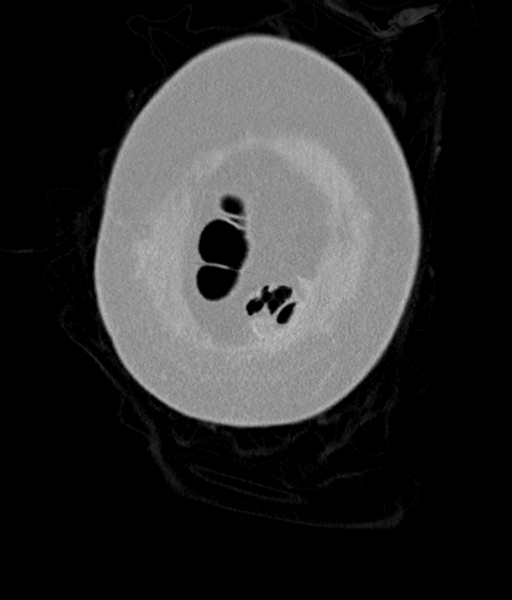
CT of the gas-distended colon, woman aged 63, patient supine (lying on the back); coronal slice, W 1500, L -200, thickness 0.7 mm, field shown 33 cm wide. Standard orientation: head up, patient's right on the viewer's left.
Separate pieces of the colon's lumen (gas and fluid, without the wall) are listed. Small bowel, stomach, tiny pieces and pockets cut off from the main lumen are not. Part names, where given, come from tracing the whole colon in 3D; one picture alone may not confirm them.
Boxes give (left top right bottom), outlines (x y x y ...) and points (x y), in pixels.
2 separate pieces of colon lumen.
| Part | Side | Place | Width | Content |
| --- | --- | --- | --- | --- |
| transverse colon | near the midline | (197 220 245 298) | 2.7 cm | gas only |
| transverse colon | near the midline | (223 199 240 212) | 0.8 cm | filled with gas |